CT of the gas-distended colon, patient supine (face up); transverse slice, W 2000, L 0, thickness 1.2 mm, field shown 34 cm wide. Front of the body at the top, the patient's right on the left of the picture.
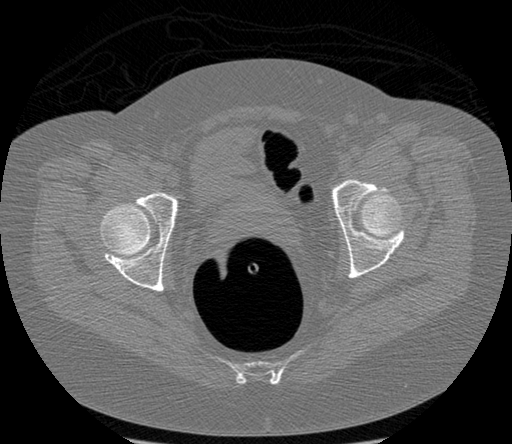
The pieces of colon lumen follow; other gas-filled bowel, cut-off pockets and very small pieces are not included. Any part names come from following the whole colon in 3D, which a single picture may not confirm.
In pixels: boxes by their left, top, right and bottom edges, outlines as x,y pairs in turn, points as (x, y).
The slice lies about 12 cm below the top of the iliac crests. 3 separate pieces of colon lumen.
1. Rectum near the sigmoid colon, near the midline: (l=193, t=238, r=302, b=351); 5.7 cm wide; filled with gas.
2. Sigmoid colon, near the midline: outline (266,131,279,134,295,145,296,156,287,164,286,168,289,170,295,169,299,171,300,175,295,183,286,191,286,188,281,188,277,185,274,171,269,169,266,164,266,141,262,139); 1.9 cm wide; no fluid.
3. Sigmoid colon, on the patient's left: (l=299, t=186, r=311, b=201); 0.7 cm wide; gas only.